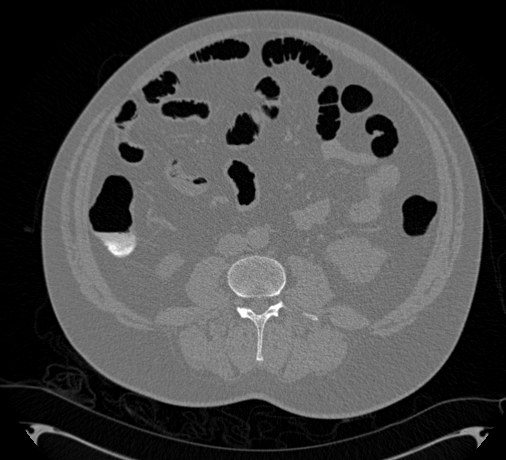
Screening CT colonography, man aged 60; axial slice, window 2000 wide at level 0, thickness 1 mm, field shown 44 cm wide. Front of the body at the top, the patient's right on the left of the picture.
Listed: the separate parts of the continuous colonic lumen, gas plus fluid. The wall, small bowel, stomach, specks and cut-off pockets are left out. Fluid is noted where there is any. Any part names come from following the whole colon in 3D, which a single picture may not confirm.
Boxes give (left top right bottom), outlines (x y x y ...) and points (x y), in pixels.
The fluid lies against the posterior wall of the bowel, so the patient is supine (face up).
Level: about 3 cm above the top of the iliac crests. Colon lumen: 2 pieces.
Hepatic flexure running into the ascending colon, on the patient's right, at (89 176 131 257): 3.3 cm wide, about 25% fluid, tagged bright, near 490 HU, up to 25 mm deep, fluid at (94 229 130 257). Descending colon, on the patient's left, at (403 196 436 234): 2.5 cm wide.